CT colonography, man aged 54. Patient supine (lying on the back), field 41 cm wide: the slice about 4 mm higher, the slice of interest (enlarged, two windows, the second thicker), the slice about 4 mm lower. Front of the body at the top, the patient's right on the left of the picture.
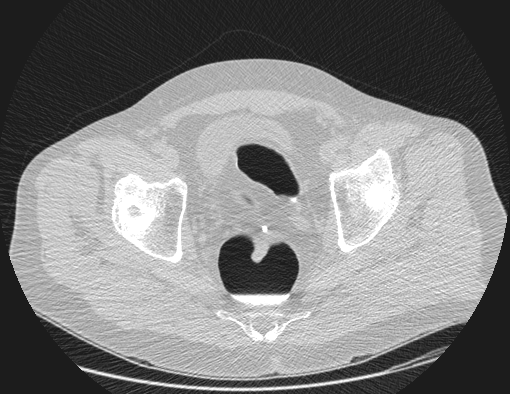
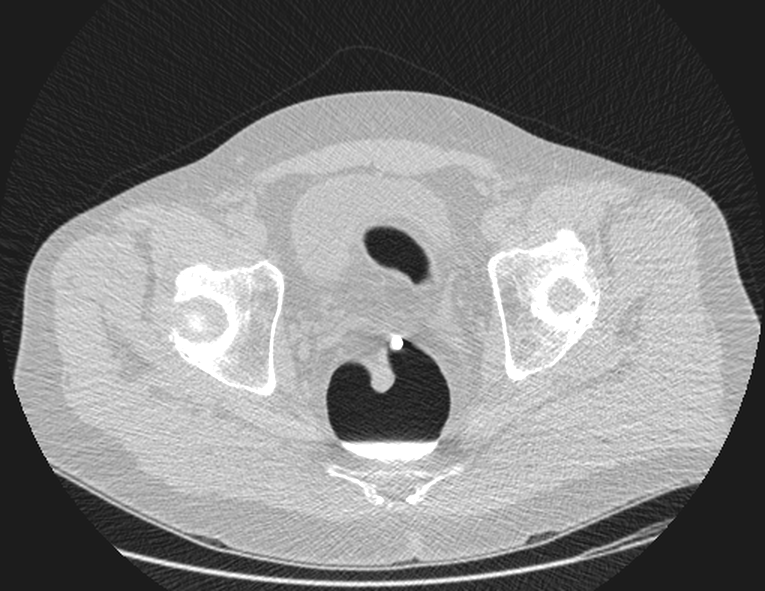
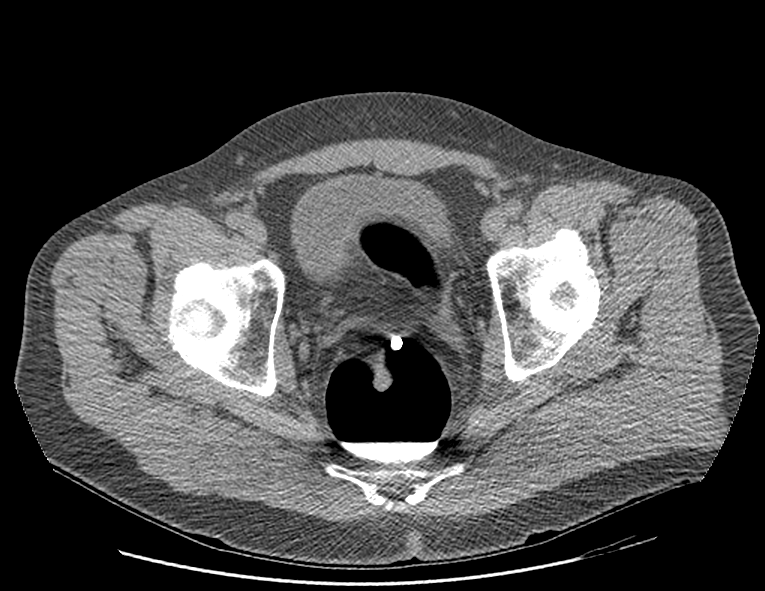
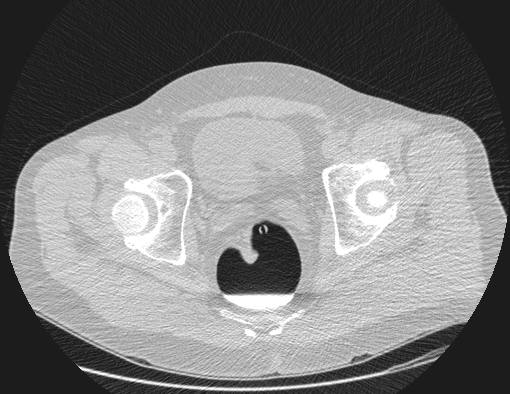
The slice lies about 13 cm below the top of the iliac crests.
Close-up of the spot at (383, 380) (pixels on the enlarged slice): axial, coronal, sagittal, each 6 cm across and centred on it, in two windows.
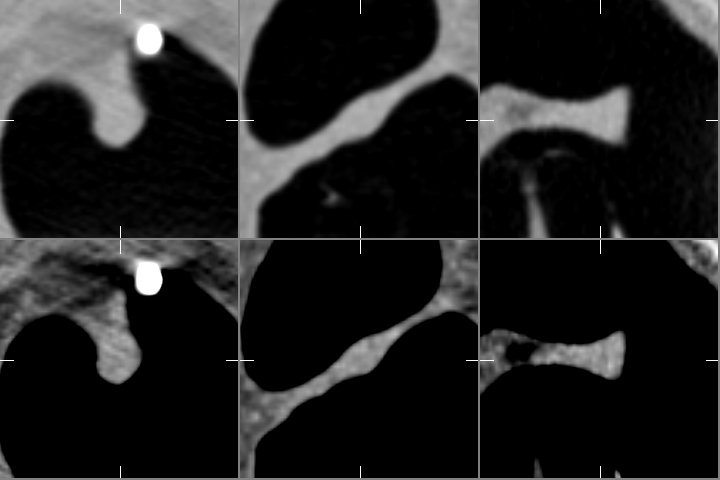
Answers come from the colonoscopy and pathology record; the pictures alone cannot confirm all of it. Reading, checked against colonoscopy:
No polyp was recorded on CT colonography or optical colonoscopy, so a look-alike is likely.